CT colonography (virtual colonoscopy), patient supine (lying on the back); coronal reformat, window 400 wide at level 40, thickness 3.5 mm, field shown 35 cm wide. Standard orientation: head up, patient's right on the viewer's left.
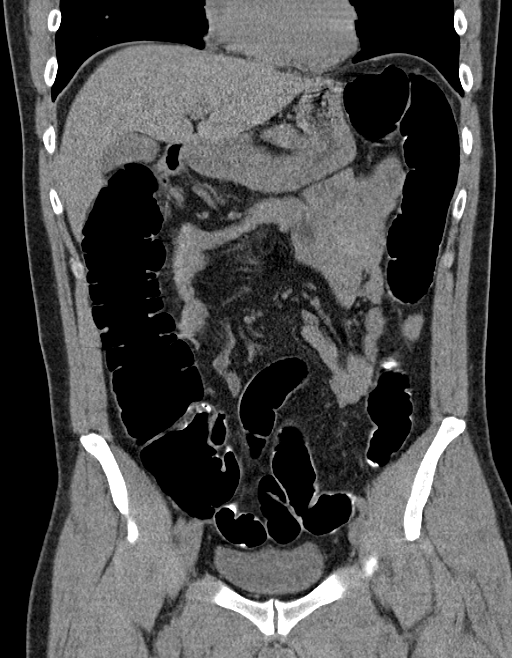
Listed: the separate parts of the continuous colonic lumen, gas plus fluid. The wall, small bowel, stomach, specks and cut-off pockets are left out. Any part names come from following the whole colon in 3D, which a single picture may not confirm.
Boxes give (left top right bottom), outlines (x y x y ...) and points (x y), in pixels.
9 separate pieces of colon lumen.
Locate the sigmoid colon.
Near the midline, outline (289 360 297 361 300 368 303 368 300 379 295 380 277 406 268 407 273 414 268 433 251 430 246 427 241 414 245 393 261 372 276 363), 2.3 cm wide, no fluid; near the midline, (250 437 263 450), 0.7 cm wide, gas-filled, no fluid; on the patient's left, outline (287 443 297 443 302 446 314 475 308 488 311 494 302 512 296 510 287 488 274 470 274 459 278 449), 2.4 cm wide, filled with gas; on the patient's left, (304 495 348 533), 2.1 cm wide, gas only.
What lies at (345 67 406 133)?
Transverse colon near the left colic (splenic) flexure, 3.6 cm wide, no fluid.
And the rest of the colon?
Ascending colon near the cecum, on the patient's right, outline (130 165 150 173 150 197 161 216 155 233 141 237 164 251 158 268 143 269 153 275 144 280 155 281 158 293 143 299 158 298 161 304 145 316 170 317 171 329 156 336 174 335 167 348 184 343 192 361 178 370 195 369 202 393 147 438 132 435 123 419 114 374 125 365 110 368 107 353 127 345 104 345 102 334 112 327 95 320 94 308 106 303 92 299 90 287 101 282 89 281 89 252 83 248 84 229 103 188 109 190 113 177), 4.7 cm wide, gas-filled, no fluid.
Cecum, on the patient's right, outline (199 414 203 415 203 441 215 454 208 457 219 459 218 471 225 474 228 470 225 457 230 452 238 472 228 499 217 506 209 503 211 514 206 516 193 514 181 506 142 456 154 442 189 427), 3.9 cm wide, a trace of fluid.
Sigmoid-descending junction, on the patient's left, (369 377 410 462), 2.6 cm wide, gas only.
Descending colon near the left colic (splenic) flexure, on the patient's left, outline (415 79 432 83 448 106 457 138 457 168 430 281 420 295 404 299 390 282 390 263 398 258 391 255 388 238 394 222 404 213 408 175 417 170 407 162 405 143 410 135 402 131 403 120 412 107), 3.5 cm wide, filled with gas.